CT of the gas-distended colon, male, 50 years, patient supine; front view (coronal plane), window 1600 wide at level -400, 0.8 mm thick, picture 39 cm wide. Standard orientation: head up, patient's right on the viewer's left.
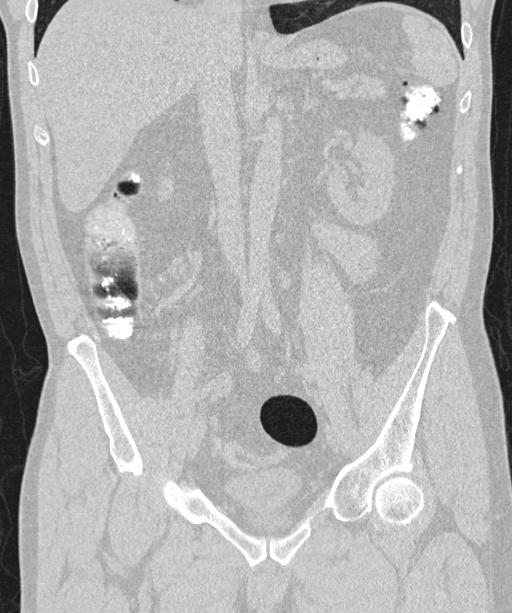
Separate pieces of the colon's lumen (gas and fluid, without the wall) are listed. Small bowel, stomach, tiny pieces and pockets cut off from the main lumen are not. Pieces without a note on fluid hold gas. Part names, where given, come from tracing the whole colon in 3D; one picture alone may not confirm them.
Positions are pixels; a box gives two corners and an outline is an SVG path.
The open lumen of the colon shows in 4 places.
1. Ascending colon, on the patient's right: x1=85 y1=203 x2=136 y2=338; 3.5 cm wide; part gas, part fluid.
2. Ascending colon, on the patient's right: x1=119 y1=182 x2=135 y2=193; 0.9 cm wide.
3. Sigmoid colon, on the patient's left: x1=261 y1=395 x2=316 y2=445; 3.5 cm wide.
4. Descending colon running into the splenic flexure, on the patient's left: outline M411 85H428L436 92L440 100L436 105L437 111L434 109L428 113L418 125L413 124L408 126L416 137L411 141H404L399 129L401 123L405 121L401 114L407 109L406 105L409 100L406 92L411 90Z; 2.2 cm wide; filled with fluid, tagged (770 HU).